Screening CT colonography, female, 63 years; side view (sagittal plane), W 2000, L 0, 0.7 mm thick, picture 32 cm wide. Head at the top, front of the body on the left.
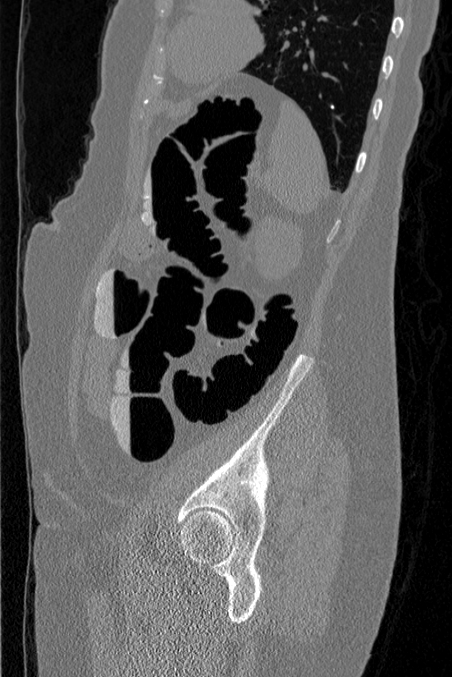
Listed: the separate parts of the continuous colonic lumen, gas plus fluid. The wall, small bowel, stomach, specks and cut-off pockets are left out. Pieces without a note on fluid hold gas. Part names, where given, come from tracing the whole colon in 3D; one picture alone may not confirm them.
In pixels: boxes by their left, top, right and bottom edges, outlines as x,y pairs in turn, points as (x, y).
Patient prone (lying on the front): fluid settles along the anterior wall.
The plane lies 8 cm left of the midline. 7 separate pieces of colon lumen.
1. Transverse colon: (l=93, t=270, r=148, b=336); 3.4 cm wide; fluid fills about 45%, contrast-tagged, about 350 HU, up to 17 mm deep, fluid at (l=93, t=270, r=116, b=335).
2. Sigmoid colon: outline (170,266,185,269,200,280,202,287,192,288,201,294,202,303,197,322,184,327,194,336,191,349,179,356,162,352,168,364,158,381,158,390,130,392,132,398,161,399,173,428,171,444,164,453,141,461,119,444,110,404,123,394,114,386,116,371,122,368,124,349,154,314,151,311,159,294,159,281,172,277,166,271); 4.0 cm wide; fluid fills about 15%, tagged bright, near 340 HU, up to 16 mm deep, fluid at (l=110, t=344, r=132, b=455).
3. Transverse colon near the splenic flexure: outline (165,138,172,139,189,163,195,193,186,195,184,200,197,202,192,211,201,211,209,220,204,228,213,234,208,238,218,239,220,245,209,256,222,255,220,261,227,265,220,276,205,275,193,261,169,250,165,244,171,238,154,235,150,231,152,225,141,219,147,171); 3.3 cm wide; 10% of it is fluid, tagged (360 HU), up to 12 mm deep, fluid at (l=141, t=167, r=157, b=234).
4. Splenic flexure: outline (218,96,222,102,227,99,234,101,238,107,242,99,251,100,253,108,261,117,260,120,253,132,237,129,232,133,212,137,210,143,204,136,202,152,195,160,186,147,171,134,197,114,200,104,207,100,213,103); 2.4 cm wide.
5. Descending colon near the sigmoid colon: outline (278,295,290,298,290,303,281,307,293,310,290,318,297,324,275,369,247,402,233,411,226,408,223,420,208,423,188,419,176,404,176,372,197,376,200,390,205,392,207,378,215,380,212,369,220,358,239,354,251,366,254,363,245,352,246,346,252,346,251,340,259,341,258,322,266,321,269,310,265,306); 3.0 cm wide.
6. Descending colon near the splenic flexure: outline (250,134,255,134,254,149,250,161,245,164,245,175,239,177,244,183,245,202,238,206,243,210,241,217,249,221,249,226,241,234,217,216,215,206,224,198,206,190,203,170,207,168,207,156,217,146); 2.7 cm wide.
7. Sigmoid colon: (l=207, t=289, r=253, b=337); 2.4 cm wide.